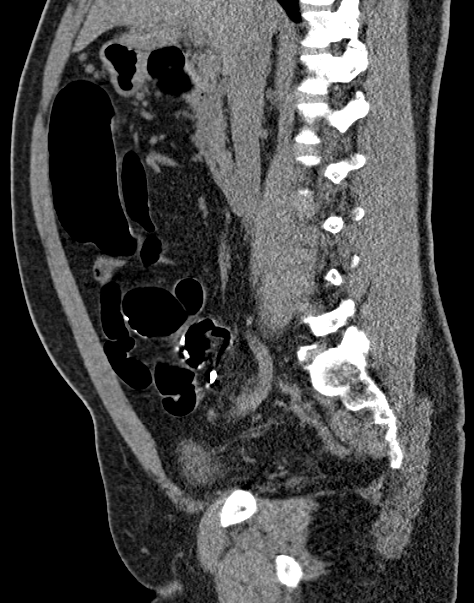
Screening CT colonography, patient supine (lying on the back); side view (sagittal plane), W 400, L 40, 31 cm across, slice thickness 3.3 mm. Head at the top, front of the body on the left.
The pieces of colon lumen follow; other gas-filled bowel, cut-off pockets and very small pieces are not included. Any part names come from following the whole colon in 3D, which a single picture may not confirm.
Positions are pixels; a box gives two corners and an outline is an SVG path.
The plane lies 3 cm right of the midline. The open lumen of the colon shows in 4 places.
Transverse colon at x1=50 y1=83 x2=132 y2=253: 4.1 cm wide, gas only. Cecum at x1=125 y1=289 x2=183 y2=334: 2.9 cm wide, filled with gas. Hepatic flexure at x1=167 y1=74 x2=182 y2=84: 0.6 cm wide, gas-filled, no fluid. Cecum at outline M208 320L211 322L212 326L200 331L197 335V338L203 342L201 350L199 352V359L194 364L190 363L188 361L190 357L188 348L190 347L189 342L192 338L189 335V331L192 327H195L199 325L201 322Z: 0.8 cm wide, filled with gas.